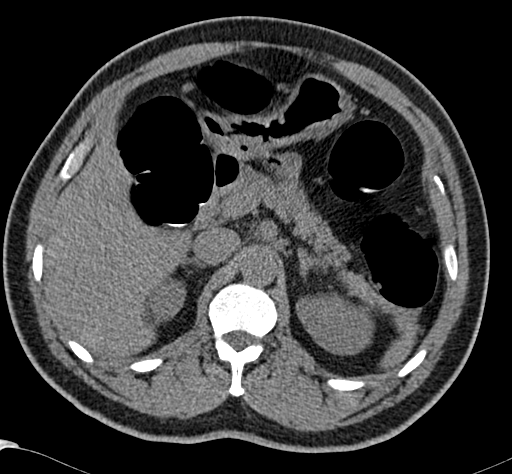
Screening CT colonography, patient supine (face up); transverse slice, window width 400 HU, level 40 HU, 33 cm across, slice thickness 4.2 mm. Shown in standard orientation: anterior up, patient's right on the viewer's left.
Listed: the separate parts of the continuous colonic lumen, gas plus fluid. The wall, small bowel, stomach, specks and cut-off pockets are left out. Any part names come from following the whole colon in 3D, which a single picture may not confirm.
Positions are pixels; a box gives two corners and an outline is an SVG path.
The slice lies about 13 cm above the iliac crests. The open lumen of the colon shows in 5 places.
1. Right colic (hepatic) flexure, on the patient's right: x1=120 y1=98 x2=211 y2=226; 4.4 cm wide; no fluid.
2. Transverse colon, near the midline: x1=205 y1=64 x2=267 y2=111; 2.5 cm wide; no fluid.
3. Transverse colon near the left colic (splenic) flexure, on the patient's left: x1=330 y1=122 x2=401 y2=187; 3.9 cm wide; filled with gas.
4. Transverse colon near the left colic (splenic) flexure, on the patient's left: x1=335 y1=185 x2=357 y2=197; 0.6 cm wide; gas-filled, no fluid.
5. Descending colon running into the left colic (splenic) flexure, on the patient's left: outline M389 221L401 224L404 231L416 237L397 255L399 260L420 258L425 247L434 255L433 286L428 298L420 304L405 305L387 298L381 291L384 284L377 277L392 261L374 269L364 248V242L375 226Z; 3.0 cm wide; no fluid.
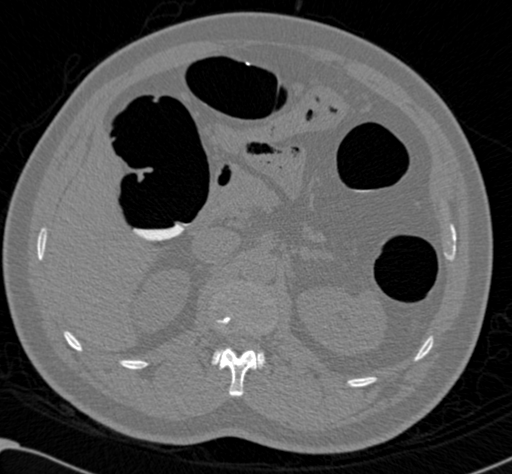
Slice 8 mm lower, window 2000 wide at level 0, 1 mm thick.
The open lumen of the colon shows in 4 places.
1. Right colic (hepatic) flexure running into the ascending colon, on the patient's right: x1=111 y1=96 x2=208 y2=240; 4.3 cm wide; fluid fills about 5%, contrast-tagged, about 720 HU, up to 13 mm deep, fluid at x1=132 y1=221 x2=189 y2=240.
2. Transverse colon, near the midline: x1=186 y1=57 x2=285 y2=118; 3.4 cm wide; filled with gas.
3. Transverse colon near the left colic (splenic) flexure, on the patient's left: x1=337 y1=123 x2=408 y2=188; 4.1 cm wide; no fluid.
4. Descending colon near the left colic (splenic) flexure, on the patient's left: x1=374 y1=236 x2=437 y2=301; 3.9 cm wide; gas only.
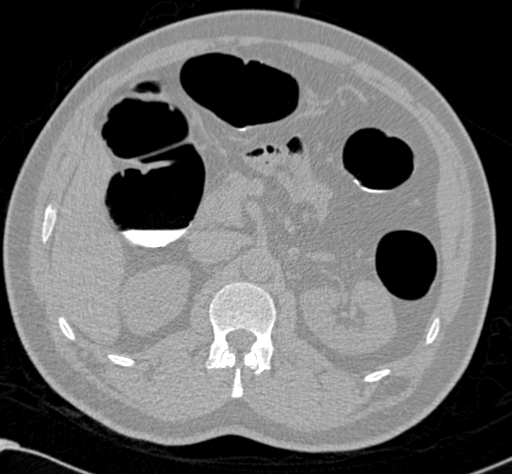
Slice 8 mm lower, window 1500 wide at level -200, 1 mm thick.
The open lumen of the colon shows in 6 places.
1. Transverse colon running into the right colic (hepatic) flexure, on the patient's right: x1=102 y1=99 x2=187 y2=157; 3.5 cm wide; gas-filled, no fluid.
2. Right colic (hepatic) flexure running into the ascending colon, on the patient's right: x1=106 y1=145 x2=204 y2=246; 4.7 cm wide; fluid fills about 15%, tagged (740 HU), up to 13 mm deep, fluid at x1=122 y1=227 x2=186 y2=246.
3. Transverse colon near the right colic (hepatic) flexure, on the patient's right: x1=137 y1=82 x2=158 y2=91; 0.6 cm wide; filled with gas.
4. Transverse colon, across the midline: x1=180 y1=53 x2=297 y2=126; 3.9 cm wide; no fluid.
5. Transverse colon near the left colic (splenic) flexure, on the patient's left: x1=343 y1=128 x2=412 y2=193; 3.5 cm wide; under 5% fluid, tagged (430 HU), fluid at x1=362 y1=185 x2=387 y2=193.
6. Descending colon, on the patient's left: x1=376 y1=231 x2=435 y2=299; 3.9 cm wide; gas only.